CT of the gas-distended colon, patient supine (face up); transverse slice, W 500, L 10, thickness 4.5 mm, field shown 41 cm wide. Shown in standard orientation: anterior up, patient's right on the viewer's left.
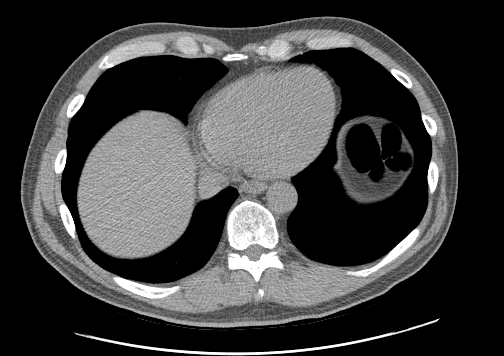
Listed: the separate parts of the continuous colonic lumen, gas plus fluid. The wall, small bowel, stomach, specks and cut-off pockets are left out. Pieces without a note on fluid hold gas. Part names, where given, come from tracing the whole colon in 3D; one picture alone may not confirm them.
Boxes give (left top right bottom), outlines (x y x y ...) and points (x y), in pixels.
Level: about 22 cm above the top of the iliac crests. The open lumen of the colon shows in 3 places.
1. Colonic loop, on the patient's left: (348 127 378 169); 2.3 cm wide.
2. Colonic loop, on the patient's left: (382 129 398 157); 1.3 cm wide.
3. Colonic loop, on the patient's left: (386 155 400 167); 0.6 cm wide.